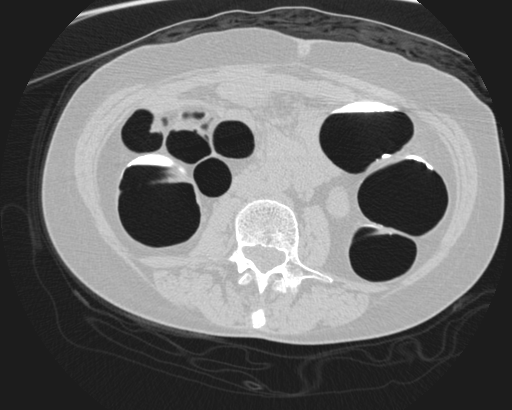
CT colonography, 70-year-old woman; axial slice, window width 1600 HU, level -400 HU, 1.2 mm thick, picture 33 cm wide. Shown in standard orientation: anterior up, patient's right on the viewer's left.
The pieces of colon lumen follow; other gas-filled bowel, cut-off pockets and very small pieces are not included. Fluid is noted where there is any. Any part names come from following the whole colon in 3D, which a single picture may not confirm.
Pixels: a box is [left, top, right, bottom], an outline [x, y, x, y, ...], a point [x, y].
The fluid lies against the anterior wall of the bowel, so the patient is prone (lying on the front).
Level: about 4 cm above the iliac crests. Colon lumen: 4 pieces.
1. Loop of colon, on the patient's right: [119, 155, 199, 246]; 4.0 cm wide; about 5% fluid, tagged (990 HU), up to 9 mm deep, fluid at [128, 155, 172, 168].
2. Loop of colon, on the patient's left: [320, 102, 412, 172]; 4.0 cm wide; 15% of it is fluid, tagged (1810 HU), up to 8 mm deep, fluid at [332, 102, 398, 114].
3. Loop of colon, on the patient's left: [350, 228, 415, 280]; 2.9 cm wide.
4. Loop of colon, on the patient's left: [358, 160, 447, 235]; 4.4 cm wide; gas, with bright residue at its wall.
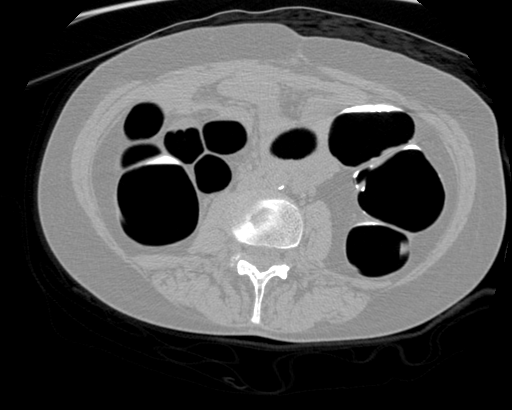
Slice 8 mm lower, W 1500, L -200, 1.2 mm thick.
5 separate pieces of colon lumen.
1. Loop of colon, on the patient's right: [118, 157, 198, 245]; 4.8 cm wide; fluid fills about 5%, tagged bright, near 890 HU, up to 6 mm deep, fluid at [147, 157, 178, 165].
2. Loop of colon, on the patient's right: outline [139, 145, 153, 146, 159, 152, 124, 166, 122, 161, 125, 152, 129, 148]; 1.0 cm wide.
3. Loop of colon, on the patient's left: [329, 105, 413, 165]; 3.5 cm wide; fluid fills about 10%, tagged (1380 HU), up to 7 mm deep, fluid at [339, 105, 402, 115].
4. Loop of colon, on the patient's left: [347, 226, 406, 276]; 3.1 cm wide; gas-filled; some tagged residue lies along the wall.
5. Loop of colon, on the patient's left: [357, 150, 444, 231]; 4.5 cm wide; gas-filled; some tagged residue lies along the wall.
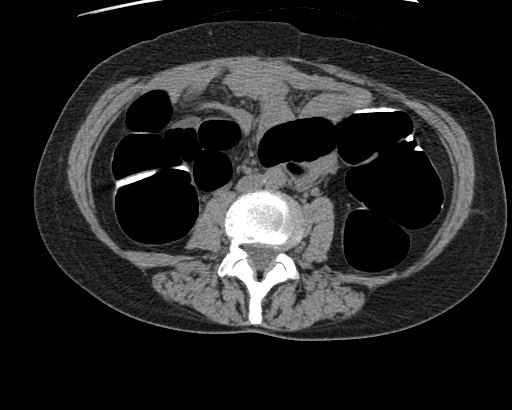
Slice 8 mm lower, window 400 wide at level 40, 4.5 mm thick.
Colon lumen: 5 pieces.
1. Loop of colon, on the patient's right: outline [143, 135, 160, 138, 177, 160, 145, 167, 117, 177, 114, 171, 114, 160, 118, 147, 130, 136]; 2.2 cm wide.
2. Loop of colon, on the patient's right: [116, 170, 196, 242]; 4.2 cm wide; gas, with bright residue at its wall.
3. Loop of colon, on the patient's left: [339, 108, 410, 162]; 2.7 cm wide; fluid fills about 5%, contrast-tagged, about 500 HU, up to 4 mm deep, fluid at [355, 108, 389, 114].
4. Loop of colon, on the patient's left: [345, 211, 407, 269]; 3.3 cm wide.
5. Loop of colon, on the patient's left: outline [405, 142, 414, 144, 401, 155, 421, 152, 440, 189, 437, 211, 417, 226, 406, 225, 374, 209, 347, 185, 347, 175, 352, 169, 372, 164]; 4.2 cm wide; gas-filled; some tagged residue lies along the wall.